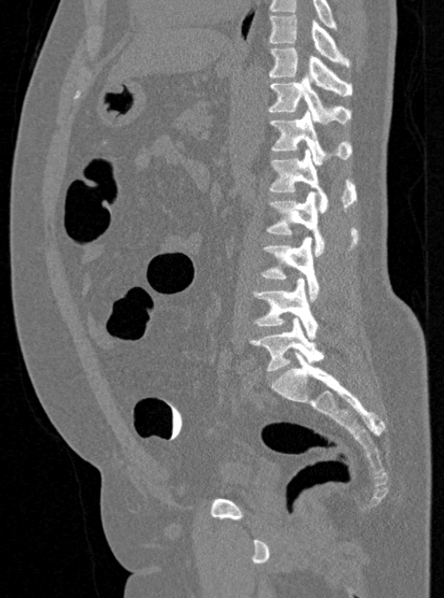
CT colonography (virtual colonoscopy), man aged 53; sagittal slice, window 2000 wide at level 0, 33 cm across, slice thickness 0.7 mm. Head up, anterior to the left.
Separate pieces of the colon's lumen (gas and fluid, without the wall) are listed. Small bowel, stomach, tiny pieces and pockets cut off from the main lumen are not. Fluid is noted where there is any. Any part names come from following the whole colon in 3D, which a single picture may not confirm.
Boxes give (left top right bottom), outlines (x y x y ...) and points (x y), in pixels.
Patient supine (lying on the back): fluid settles along the posterior wall.
The plane lies 2 cm left of the midline. The open lumen of the colon shows in 6 places.
Transverse colon at (65 159 116 241): 3.1 cm wide. Sigmoid colon at (107 287 152 339): 2.6 cm wide. Sigmoid colon at (134 398 181 439): 2.6 cm wide, fluid fills about 20%, tagged (1040 HU), fluid at (165 402 181 438). Sigmoid colon at (147 253 193 293): 2.9 cm wide. Rectum near the sigmoid colon at (262 423 327 453): 2.2 cm wide. Rectum at outline (324 461 341 462 346 467 348 480 328 480 302 488 293 499 290 511 287 502 288 484 301 470): 1.5 cm wide.